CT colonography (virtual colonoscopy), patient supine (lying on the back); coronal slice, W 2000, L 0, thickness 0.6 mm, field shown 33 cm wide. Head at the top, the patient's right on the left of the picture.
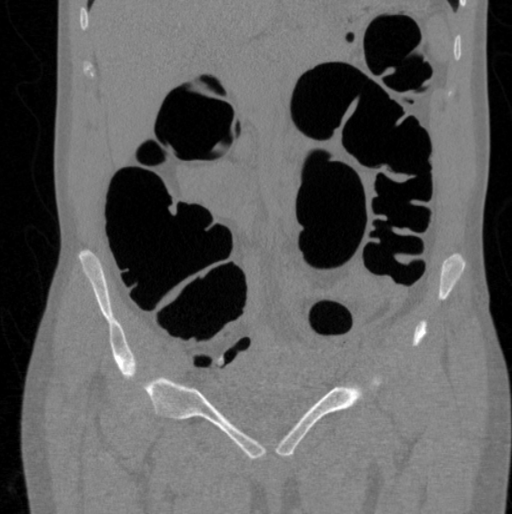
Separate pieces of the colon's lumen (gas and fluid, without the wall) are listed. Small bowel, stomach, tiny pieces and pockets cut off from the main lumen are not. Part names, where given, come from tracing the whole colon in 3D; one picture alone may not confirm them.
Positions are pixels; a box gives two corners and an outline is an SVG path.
The open lumen of the colon shows in 10 places.
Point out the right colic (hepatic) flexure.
On the patient's right, x1=155 y1=87 x2=232 y2=159, 3.8 cm wide, gas-filled, no fluid; on the patient's right, x1=203 y1=76 x2=222 y2=93, 0.5 cm wide, gas only.
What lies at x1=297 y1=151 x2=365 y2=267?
Sigmoid colon, 4.3 cm wide, no fluid.
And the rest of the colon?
Ascending colon near the cecum, on the patient's right, outline M128 167L141 168L159 178L170 197L166 207L171 216L177 214L180 202L197 205L211 217L204 231L219 225L230 233L226 257L189 273L149 310L131 296L138 282L127 285L124 281L122 273L130 269L118 265L106 229L111 182L117 172Z, 4.6 cm wide, gas-filled, no fluid.
Ascending colon near the right colic (hepatic) flexure, on the patient's right, x1=137 y1=141 x2=163 y2=164, 1.4 cm wide, filled with gas.
Cecum, on the patient's right, outline M228 263L243 274L245 291L239 315L203 338L172 335L161 325L159 313L174 302L188 284Z, 3.3 cm wide, filled with gas.
Cecum, near the midline, x1=225 y1=338 x2=248 y2=362, 0.6 cm wide, filled with gas.
Sigmoid colon near the descending colon, on the patient's left, outline M330 62L358 70L401 107L396 127L412 116L428 137L430 196L408 201L426 208L427 225L422 231L389 228L421 242L419 252L392 255L404 266L423 263L410 283L371 271L364 248L380 244L370 235L374 222L388 220L373 209L379 173L396 183L417 175L393 170L387 162L362 164L347 150L343 130L357 109L358 94L324 139L306 134L293 118L301 76Z, 3.5 cm wide, no fluid.
Transverse colon, on the patient's left, x1=310 y1=302 x2=350 y2=333, 2.0 cm wide, gas-filled, no fluid.
Descending colon running into the splenic flexure, on the patient's left, x1=364 y1=15 x2=431 y2=90, 3.0 cm wide, no fluid.